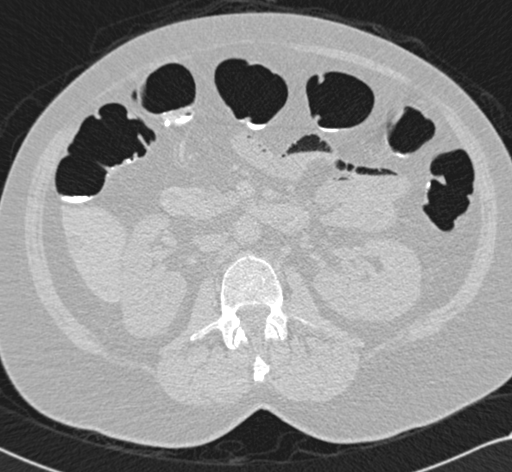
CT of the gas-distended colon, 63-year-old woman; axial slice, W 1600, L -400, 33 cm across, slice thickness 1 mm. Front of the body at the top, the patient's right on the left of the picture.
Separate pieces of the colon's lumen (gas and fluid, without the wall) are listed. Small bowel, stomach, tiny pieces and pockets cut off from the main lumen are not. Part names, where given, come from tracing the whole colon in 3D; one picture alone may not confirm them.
Pixels: a box is [left, top, right, bottom], an outline [x, y, x, y, ...], a point [x, y].
Position: supine, as the fluid layers on the back side.
Level: about 6 cm above the top of the iliac crests. 6 separate pieces of colon lumen.
1. Ascending colon near the right colic (hepatic) flexure, on the patient's right: outline [107, 104, 122, 106, 126, 118, 139, 120, 152, 131, 154, 138, 148, 143, 138, 132, 136, 138, 145, 150, 142, 155, 134, 151, 113, 165, 97, 161, 105, 173, 102, 185, 90, 199, 63, 200, 56, 184, 58, 166, 70, 154, 68, 148, 83, 122, 90, 116, 100, 120, 99, 110]; 3.0 cm wide; 5% of it is fluid, tagged (1080 HU), up to 7 mm deep, fluid at [61, 193, 92, 202].
2. Right colic (hepatic) flexure, on the patient's right: [143, 64, 194, 125]; 3.1 cm wide; 20% of it is fluid, tagged bright, near 250 HU, up to 14 mm deep, fluid at [156, 105, 190, 125].
3. Transverse colon, near the midline: [215, 59, 287, 123]; 3.3 cm wide; gas, with bright residue at its wall.
4. Transverse colon, on the patient's left: [307, 72, 373, 127]; 3.4 cm wide; gas-filled; some tagged residue lies along the wall.
5. Transverse colon, on the patient's left: outline [407, 107, 419, 112, 426, 120, 429, 120, 434, 129, 431, 136, 414, 150, 402, 152, 395, 149, 390, 144, 389, 139, 397, 123, 406, 112]; 2.1 cm wide; no fluid.
6. Descending colon, on the patient's left: [424, 150, 473, 230]; 2.2 cm wide; gas-filled, no fluid.
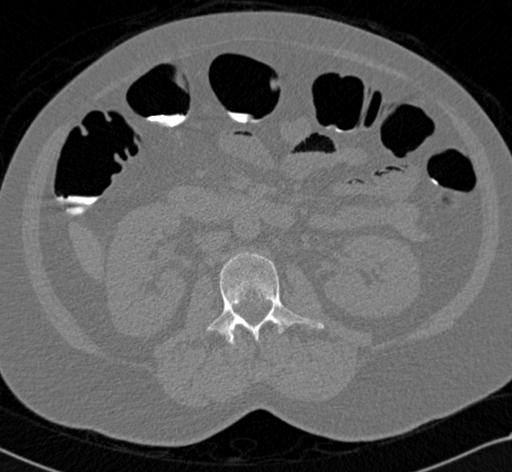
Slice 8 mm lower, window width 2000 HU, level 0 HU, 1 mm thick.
Colon lumen: 7 pieces.
1. Ascending colon near the right colic (hepatic) flexure, on the patient's right: outline [93, 111, 102, 113, 107, 122, 112, 120, 109, 112, 121, 116, 133, 132, 132, 141, 137, 151, 132, 155, 125, 146, 125, 159, 116, 151, 113, 153, 113, 160, 120, 169, 110, 175, 109, 184, 90, 204, 60, 201, 55, 181, 62, 149, 74, 128, 77, 127, 82, 136, 88, 135, 82, 122]; 3.5 cm wide; 5% of it is fluid, tagged bright, near 1060 HU, up to 7 mm deep, fluid at [57, 194, 97, 204].
2. Transverse colon near the right colic (hepatic) flexure, on the patient's right: [127, 64, 189, 125]; 3.0 cm wide; about 15% fluid, contrast-tagged, about 1240 HU, up to 8 mm deep, fluid at [147, 113, 185, 125].
3. Transverse colon, near the midline: [209, 54, 279, 118]; 3.5 cm wide; gas, with bright residue at its wall.
4. Transverse colon, on the patient's left: [313, 73, 362, 129]; 3.0 cm wide; filled with gas.
5. Transverse colon, on the patient's left: [365, 92, 380, 125]; 0.6 cm wide; filled with gas.
6. Transverse colon, on the patient's left: [381, 105, 433, 156]; 2.6 cm wide; gas-filled, no fluid.
7. Descending colon, on the patient's left: [428, 150, 475, 191]; 2.4 cm wide; no fluid.
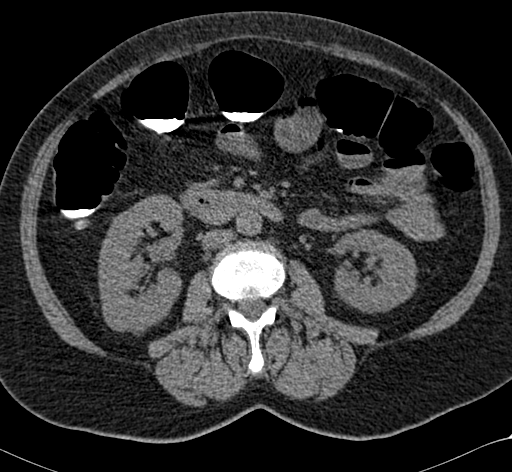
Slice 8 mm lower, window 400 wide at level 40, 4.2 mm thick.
The open lumen of the colon shows in 6 places.
1. Ascending colon near the right colic (hepatic) flexure, on the patient's right: [55, 114, 124, 215]; 3.4 cm wide; 5% of it is fluid, tagged (650 HU), up to 6 mm deep, fluid at [61, 207, 94, 215].
2. Transverse colon near the right colic (hepatic) flexure, on the patient's right: [132, 63, 186, 131]; 3.5 cm wide; fluid fills about 15%, tagged bright, near 1890 HU, up to 10 mm deep, fluid at [142, 117, 181, 131].
3. Transverse colon, near the midline: [210, 52, 282, 111]; 3.5 cm wide; gas, with bright residue at its wall.
4. Transverse colon, on the patient's left: [320, 76, 391, 135]; 3.4 cm wide; gas-filled, no fluid.
5. Transverse colon, on the patient's left: outline [401, 100, 410, 103, 416, 110, 428, 114, 431, 124, 424, 135, 402, 155, 393, 156, 388, 152, 387, 145, 381, 141, 381, 135]; 2.4 cm wide; gas only.
6. Descending colon, on the patient's left: [433, 144, 472, 174]; 1.9 cm wide; filled with gas.